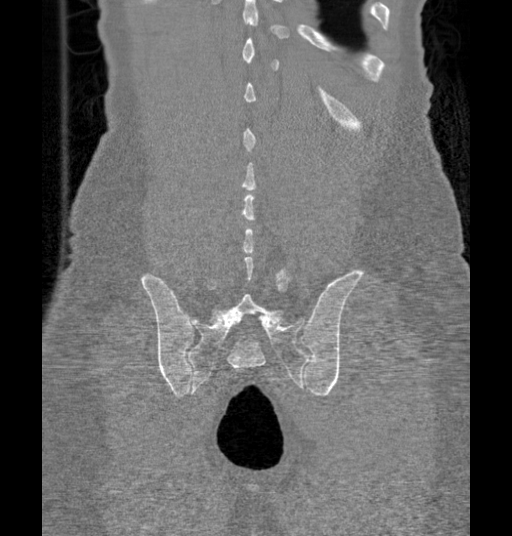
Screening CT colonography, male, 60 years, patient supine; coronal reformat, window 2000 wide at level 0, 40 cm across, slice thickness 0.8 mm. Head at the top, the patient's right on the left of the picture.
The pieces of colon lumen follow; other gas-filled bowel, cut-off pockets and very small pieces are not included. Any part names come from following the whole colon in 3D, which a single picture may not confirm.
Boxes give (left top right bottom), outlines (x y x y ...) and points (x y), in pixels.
The open lumen of the colon shows in one place.
| Part | Side | Place | Width | Content |
| --- | --- | --- | --- | --- |
| rectum | near the midline | (217 385 282 468) | 4.8 cm | gas-filled, no fluid |